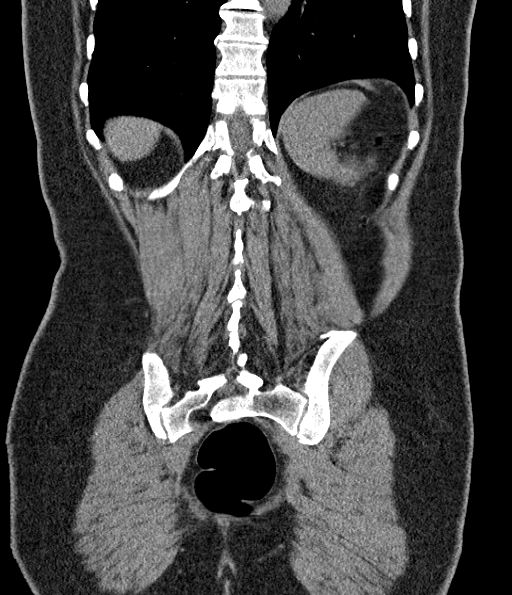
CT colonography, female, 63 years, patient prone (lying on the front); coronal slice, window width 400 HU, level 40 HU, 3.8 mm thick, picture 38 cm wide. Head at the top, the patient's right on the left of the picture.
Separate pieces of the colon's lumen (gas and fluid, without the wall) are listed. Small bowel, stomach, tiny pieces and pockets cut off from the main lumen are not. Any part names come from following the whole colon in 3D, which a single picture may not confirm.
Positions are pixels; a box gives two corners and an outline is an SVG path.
One piece of colon lumen.
| Part | Side | Place | Width | Content |
| --- | --- | --- | --- | --- |
| rectum near the sigmoid colon | near the midline | x1=197 y1=424 x2=273 y2=512 | 4.2 cm | filled with gas |